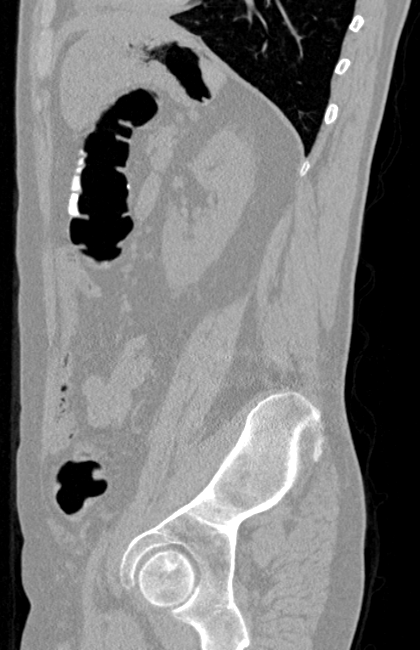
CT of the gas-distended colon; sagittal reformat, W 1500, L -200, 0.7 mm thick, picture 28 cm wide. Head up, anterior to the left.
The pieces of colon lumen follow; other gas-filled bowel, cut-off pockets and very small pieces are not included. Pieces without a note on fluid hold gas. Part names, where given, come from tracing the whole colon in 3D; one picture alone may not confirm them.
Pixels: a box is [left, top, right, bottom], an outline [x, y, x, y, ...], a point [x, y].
The fluid lies against the anterior wall of the bowel, so the patient is prone (lying on the front).
The plane lies 6 cm left of the midline. Colon lumen: 2 pieces.
1. Sigmoid colon: outline [89, 460, 98, 464, 98, 467, 92, 468, 90, 476, 94, 481, 103, 480, 106, 485, 104, 490, 98, 495, 85, 497, 79, 508, 74, 512, 67, 513, 57, 500, 57, 493, 62, 486, 58, 479, 59, 471, 68, 462, 82, 463]; 2.1 cm wide.
2. Splenic flexure running into the transverse colon: outline [139, 89, 152, 97, 156, 111, 139, 125, 118, 118, 117, 123, 131, 133, 129, 138, 114, 134, 117, 141, 128, 146, 124, 165, 115, 165, 114, 169, 126, 181, 126, 210, 120, 216, 129, 216, 132, 226, 115, 244, 120, 252, 113, 258, 98, 260, 83, 252, 88, 248, 85, 243, 71, 240, 71, 221, 90, 218, 87, 213, 69, 213, 72, 181, 79, 160, 83, 154, 88, 155, 85, 142, 96, 131, 104, 113, 120, 97]; 3.4 cm wide; about 5% fluid, contrast-tagged, about 680 HU, fluid at [69, 154, 87, 215].